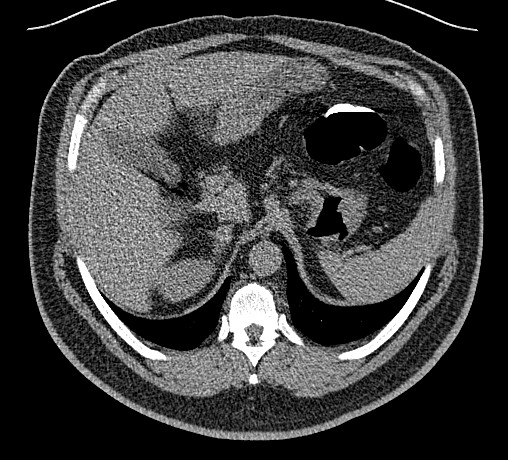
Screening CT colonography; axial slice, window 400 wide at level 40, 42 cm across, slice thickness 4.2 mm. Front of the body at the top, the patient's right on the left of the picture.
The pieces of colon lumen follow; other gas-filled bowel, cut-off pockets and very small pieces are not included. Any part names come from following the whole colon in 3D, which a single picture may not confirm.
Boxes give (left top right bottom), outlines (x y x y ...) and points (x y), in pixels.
The fluid lies against the anterior wall of the bowel, so the patient is prone (face down).
Height: about 18 cm above the top of the iliac crests. Colon lumen: 2 pieces.
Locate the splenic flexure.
On the patient's left, (385 145 418 188), 2.5 cm wide, gas-filled, no fluid.
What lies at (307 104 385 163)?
Transverse colon near the splenic flexure, 3.6 cm wide, fluid fills about 10%, contrast-tagged, about 1160 HU, fluid at (326 104 371 118).